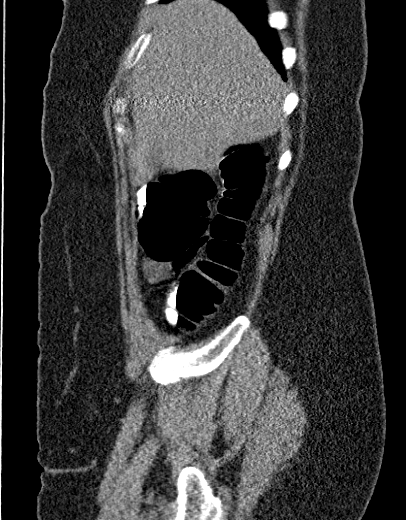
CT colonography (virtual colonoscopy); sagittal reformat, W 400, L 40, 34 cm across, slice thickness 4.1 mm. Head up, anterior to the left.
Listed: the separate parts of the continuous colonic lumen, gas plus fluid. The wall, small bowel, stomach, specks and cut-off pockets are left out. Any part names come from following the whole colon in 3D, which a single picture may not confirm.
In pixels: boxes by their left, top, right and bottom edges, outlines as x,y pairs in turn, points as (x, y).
Position: prone, as the fluid layers on the front side.
The plane lies 13 cm right of the midline. 6 separate pieces of colon lumen.
| Part | Place | Width | Content |
| --- | --- | --- | --- |
| loop of colon | (l=138, t=171, r=215, b=260) | 4.5 cm | fluid fills about 5%, tagged (910 HU), up to 9 mm deep, fluid at (l=138, t=184, r=148, b=213) |
| loop of colon | outline (191,272,221,294,220,300,212,300,209,303,212,310,207,312,200,311,198,313,199,318,195,319,188,315,189,313,184,308,167,308,168,300,174,287,180,288,183,284,183,276) | 2.8 cm | fluid fills about 15%, tagged (500 HU), up to 12 mm deep, fluid at (l=167, t=287, r=180, b=308) |
| loop of colon | outline (200,262,206,262,218,266,232,273,235,276,228,283,224,283,214,276,206,273,199,266,198,264) | 1.0 cm | gas only |
| loop of colon | (l=208, t=241, r=242, b=268) | 1.7 cm | filled with gas |
| loop of colon | (l=212, t=215, r=242, b=242) | 1.6 cm | no fluid |
| loop of colon | (l=219, t=148, r=262, b=218) | 2.9 cm | gas-filled, no fluid |